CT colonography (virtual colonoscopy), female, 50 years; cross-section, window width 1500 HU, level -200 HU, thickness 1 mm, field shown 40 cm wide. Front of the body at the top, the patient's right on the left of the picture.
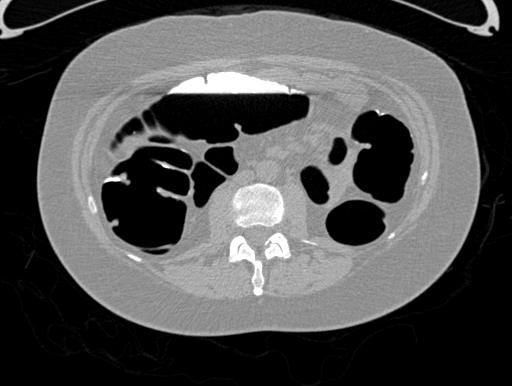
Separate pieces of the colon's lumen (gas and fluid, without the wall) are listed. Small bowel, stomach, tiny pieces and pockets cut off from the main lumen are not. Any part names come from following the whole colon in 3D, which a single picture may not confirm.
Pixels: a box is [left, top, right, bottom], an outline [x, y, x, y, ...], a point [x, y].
Patient prone (face down): fluid settles along the front wall.
The slice lies about 7 cm above the iliac crests. 5 separate pieces of colon lumen.
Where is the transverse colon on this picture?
On the patient's right, outline [134, 118, 138, 119, 141, 123, 141, 129, 133, 130, 129, 134, 123, 133, 119, 141, 117, 139, 117, 134, 120, 134, 123, 127], 0.9 cm wide, gas-filled, no fluid; across the midline, [143, 71, 308, 142], 4.8 cm wide, about 30% fluid, contrast-tagged, about 760 HU, up to 20 mm deep, fluid at [168, 71, 304, 95]; on the patient's left, [352, 111, 412, 202], 3.9 cm wide, no fluid.
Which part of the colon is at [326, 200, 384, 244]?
Descending colon, 3.4 cm wide, no fluid.
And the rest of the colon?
Ascending colon near the cecum, on the patient's right, [102, 147, 191, 247], 4.3 cm wide, gas-filled; some tagged residue lies along the wall.